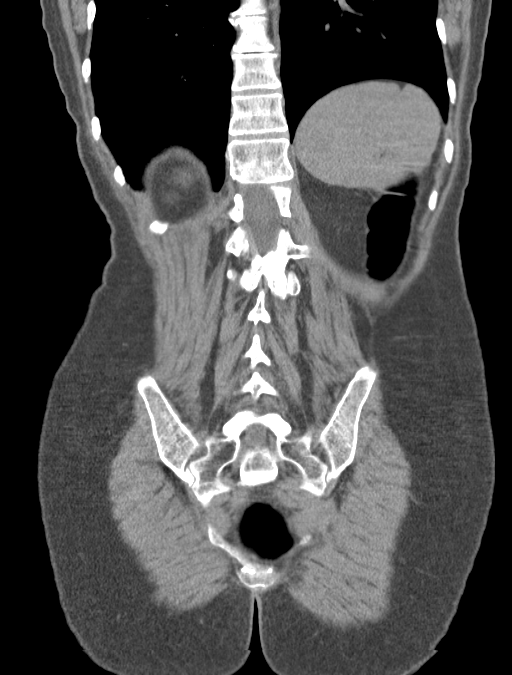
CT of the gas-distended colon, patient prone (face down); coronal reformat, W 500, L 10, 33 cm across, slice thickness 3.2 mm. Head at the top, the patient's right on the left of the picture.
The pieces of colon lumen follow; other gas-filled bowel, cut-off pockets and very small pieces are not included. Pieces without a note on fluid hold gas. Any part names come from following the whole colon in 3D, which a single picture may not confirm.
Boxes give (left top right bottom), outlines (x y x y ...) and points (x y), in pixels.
2 separate pieces of colon lumen.
| Part | Side | Place | Width |
| --- | --- | --- | --- |
| colon | near the midline | outline (256 511 270 513 278 522 282 535 286 540 285 546 272 549 271 551 260 539 250 535 248 523 249 518 250 514) | 1.8 cm |
| colon | on the patient's left | (370 197 409 274) | 2.3 cm |